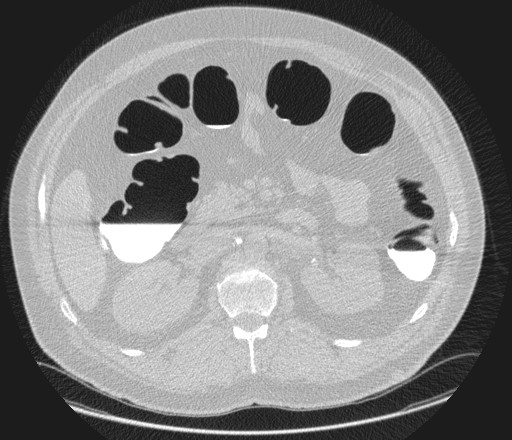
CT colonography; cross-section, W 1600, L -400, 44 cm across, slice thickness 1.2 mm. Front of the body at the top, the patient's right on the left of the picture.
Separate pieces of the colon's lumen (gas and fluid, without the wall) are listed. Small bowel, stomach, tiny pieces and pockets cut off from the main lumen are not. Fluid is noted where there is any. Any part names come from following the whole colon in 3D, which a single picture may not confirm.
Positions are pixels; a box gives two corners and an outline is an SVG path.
Patient supine (face up): fluid settles along the posterior wall.
Level: about 10 cm above the iliac crests. Colon lumen: 10 pieces.
1. Loop of colon, on the patient's right: outline M181 155L196 160L198 175L190 177L197 184V191L185 203L186 214L180 225L148 260H120L102 235L104 217L118 201L123 204L120 216L133 207L125 194L130 184H144L133 176L139 162H162L163 158Z; 4.6 cm wide; about 35% fluid, tagged bright, near 910 HU, up to 37 mm deep, fluid at x1=102 y1=221 x2=180 y2=263.
2. Loop of colon, on the patient's right: x1=115 y1=101 x2=181 y2=152; 3.3 cm wide; gas-filled; some tagged residue lies along the wall.
3. Loop of colon, on the patient's right: x1=159 y1=74 x2=188 y2=107; 2.2 cm wide.
4. Loop of colon, on the patient's right: x1=193 y1=66 x2=238 y2=128; 3.7 cm wide; under 5% fluid, tagged bright, near 990 HU, up to 4 mm deep, fluid at x1=212 y1=124 x2=227 y2=128.
5. Loop of colon, on the patient's left: x1=266 y1=60 x2=329 y2=124; 4.7 cm wide.
6. Loop of colon, on the patient's left: x1=341 y1=93 x2=394 y2=152; 4.2 cm wide.
7. Loop of colon, on the patient's left: x1=388 y1=246 x2=426 y2=280; 2.3 cm wide; filled with fluid, tagged bright, near 970 HU.
8. Loop of colon, on the patient's left: x1=395 y1=229 x2=417 y2=237; 0.3 cm wide.
9. Loop of colon, on the patient's left: x1=397 y1=237 x2=419 y2=247; 0.7 cm wide.
10. Loop of colon, on the patient's left: outline M405 182L406 185L409 183H413L416 185L418 184L414 190L424 196L425 198L421 199L420 202L430 207L432 212L431 217L428 218V216L423 217L416 215L410 209H408L407 201L409 199L405 196L403 192L405 191L403 186L400 185Z; 1.2 cm wide.